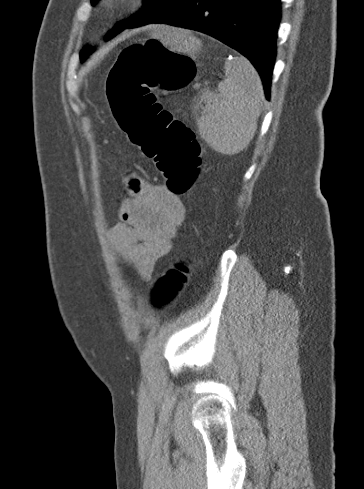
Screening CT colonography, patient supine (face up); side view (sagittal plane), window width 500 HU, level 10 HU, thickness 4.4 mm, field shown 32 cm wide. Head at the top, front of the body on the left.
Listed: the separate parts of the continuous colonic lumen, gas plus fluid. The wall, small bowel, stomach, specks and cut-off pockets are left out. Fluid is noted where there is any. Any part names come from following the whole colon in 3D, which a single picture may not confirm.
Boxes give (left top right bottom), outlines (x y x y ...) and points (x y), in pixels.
The plane lies 10 cm left of the midline. Colon lumen: 2 pieces.
Descending colon running into the left colic (splenic) flexure at outline (151 40 175 55 189 58 194 66 194 74 181 86 169 88 158 80 152 86 144 81 139 84 148 90 142 97 151 94 155 99 148 106 161 107 155 116 163 111 170 115 164 127 167 129 175 121 181 123 194 136 188 142 195 141 199 148 195 156 199 159 194 167 196 174 180 192 169 187 171 177 158 167 161 160 155 159 159 154 146 154 143 146 133 141 120 125 107 93 109 75 121 54 132 46 145 51): 3.1 cm wide. Junction of the sigmoid and descending colon at outline (171 271 176 271 180 273 184 278 175 278 174 279 180 284 176 289 173 290 173 293 171 295 165 297 156 289 161 280 165 277 168 278 171 276 169 273): 1.4 cm wide.